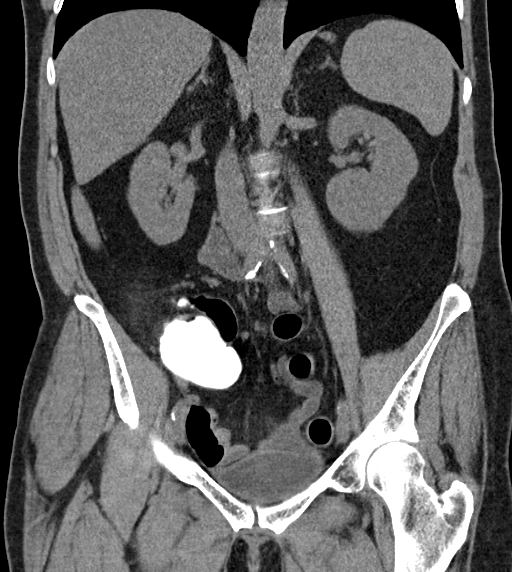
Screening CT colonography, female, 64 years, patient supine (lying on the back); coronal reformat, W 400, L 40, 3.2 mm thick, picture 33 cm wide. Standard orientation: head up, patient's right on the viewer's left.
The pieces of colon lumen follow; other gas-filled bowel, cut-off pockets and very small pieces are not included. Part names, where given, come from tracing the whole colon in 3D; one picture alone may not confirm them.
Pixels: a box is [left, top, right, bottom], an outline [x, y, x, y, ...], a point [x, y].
Colon lumen: 4 pieces.
1. Colon, on the patient's right: [161, 318, 240, 387]; 3.7 cm wide; filled with fluid, contrast-tagged, about 970 HU.
2. Colon, near the midline: [275, 316, 298, 337]; 1.4 cm wide; gas-filled, no fluid.
3. Colon, on the patient's left: [291, 356, 308, 375]; 1.1 cm wide; gas only.
4. Colon, on the patient's left: [310, 420, 329, 442]; 1.2 cm wide; gas only.